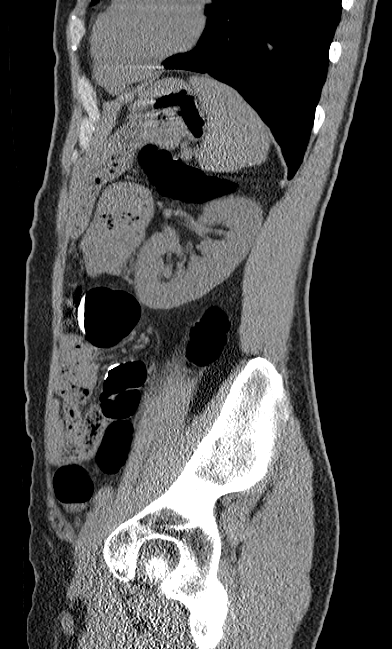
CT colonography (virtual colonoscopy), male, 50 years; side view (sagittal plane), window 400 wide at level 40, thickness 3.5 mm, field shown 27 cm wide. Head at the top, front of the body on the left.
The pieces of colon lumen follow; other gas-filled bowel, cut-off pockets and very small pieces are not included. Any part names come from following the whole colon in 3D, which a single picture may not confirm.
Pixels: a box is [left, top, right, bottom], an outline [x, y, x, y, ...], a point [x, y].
Position: prone, as the fluid layers on the anterior side.
The plane lies 7 cm left of the midline. 4 separate pieces of colon lumen.
1. Sigmoid colon: [54, 468, 91, 500]; 1.9 cm wide; gas-filled, no fluid.
2. Transverse colon: [79, 290, 139, 346]; 3.1 cm wide; 10% of it is fluid, tagged (680 HU), up to 6 mm deep, fluid at [79, 298, 87, 331].
3. Descending colon: outline [149, 147, 154, 149, 152, 156, 164, 151, 168, 153, 170, 160, 195, 169, 207, 179, 224, 183, 224, 188, 215, 194, 195, 199, 161, 191, 141, 160, 142, 152]; 2.2 cm wide; no fluid.
4. Descending colon near the sigmoid colon: [190, 311, 227, 363]; 2.2 cm wide; no fluid.